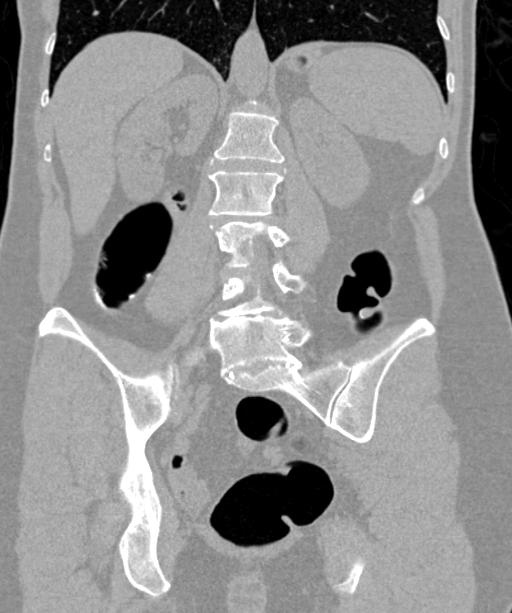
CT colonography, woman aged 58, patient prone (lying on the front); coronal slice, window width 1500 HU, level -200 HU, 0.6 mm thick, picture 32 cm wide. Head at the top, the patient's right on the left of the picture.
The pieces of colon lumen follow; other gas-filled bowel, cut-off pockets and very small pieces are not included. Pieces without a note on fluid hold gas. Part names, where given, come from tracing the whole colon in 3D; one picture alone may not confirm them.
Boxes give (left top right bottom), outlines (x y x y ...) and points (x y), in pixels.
The open lumen of the colon shows in 5 places.
Ascending colon near the hepatic flexure, on the patient's right, at outline (149 203 160 203 171 222 164 252 156 266 143 274 140 285 127 294 127 299 109 306 97 283 99 270 108 266 104 245 126 215): 3.5 cm wide, gas, with bright residue at its wall. Rectum, across the midline, at outline (297 461 323 470 332 487 330 501 312 521 298 525 282 513 280 520 288 531 279 539 262 544 236 544 215 529 212 513 234 484 255 474 286 476 294 465 291 463): 3.9 cm wide. Sigmoid colon, near the midline, at (236 397 282 439): 2.4 cm wide. Descending colon near the sigmoid colon, on the patient's left, at outline (373 252 381 254 386 262 390 277 388 291 381 296 372 285 369 285 365 293 375 298 377 304 361 307 356 315 350 310 340 310 338 296 344 278 357 275 352 263 359 255): 2.0 cm wide. Sigmoid-descending junction, on the patient's left, at (360 313 379 328): 0.5 cm wide.